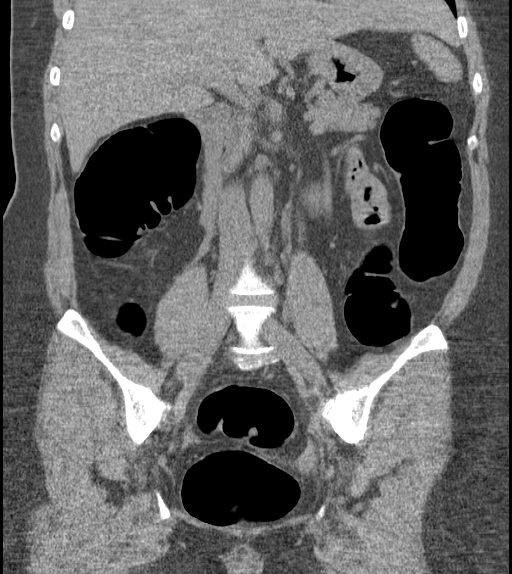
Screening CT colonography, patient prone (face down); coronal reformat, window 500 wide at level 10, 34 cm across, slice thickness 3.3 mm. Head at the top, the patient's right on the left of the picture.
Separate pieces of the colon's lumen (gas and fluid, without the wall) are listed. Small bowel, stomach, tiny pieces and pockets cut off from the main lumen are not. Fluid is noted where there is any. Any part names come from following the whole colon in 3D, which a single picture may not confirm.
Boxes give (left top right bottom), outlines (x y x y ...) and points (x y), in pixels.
The open lumen of the colon shows in 8 places.
1. Hepatic flexure running into the ascending colon, on the patient's right: (75 119 199 238); 4.8 cm wide.
2. Ascending colon near the hepatic flexure, on the patient's right: outline (90 239 101 240 105 241 106 243 128 245 118 254 104 255 99 254 98 252 90 248 88 243 88 240); 0.9 cm wide.
3. Cecum, on the patient's right: (121 306 142 330); 1.2 cm wide.
4. Rectum, near the midline: (182 452 298 524); 3.5 cm wide.
5. Sigmoid colon, near the midline: (199 388 292 445); 2.5 cm wide.
6. Descending colon, on the patient's left: (345 274 408 344); 2.9 cm wide.
7. Descending colon, on the patient's left: (364 252 386 271); 1.0 cm wide.
8. Left colic (splenic) flexure running into the transverse colon, on the patient's left: (381 100 462 278); 3.7 cm wide.